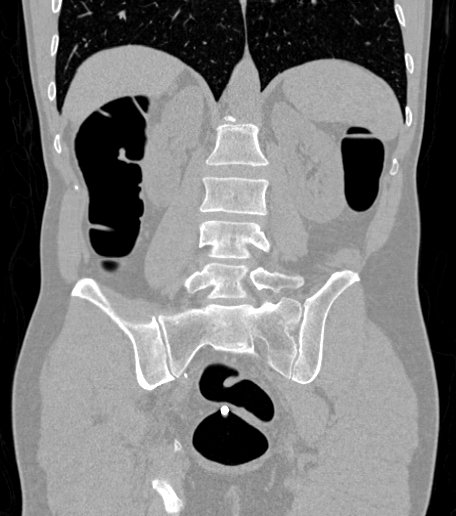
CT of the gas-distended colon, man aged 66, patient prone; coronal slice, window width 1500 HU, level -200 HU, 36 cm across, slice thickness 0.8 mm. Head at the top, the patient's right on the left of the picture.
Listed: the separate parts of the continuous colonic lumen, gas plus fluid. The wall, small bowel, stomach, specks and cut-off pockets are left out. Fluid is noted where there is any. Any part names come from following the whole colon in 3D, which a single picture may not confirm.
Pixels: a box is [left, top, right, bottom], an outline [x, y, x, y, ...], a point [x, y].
Colon lumen: 6 pieces.
1. Right colic (hepatic) flexure running into the ascending colon, on the patient's right: [75, 97, 145, 256]; 3.9 cm wide.
2. Right colic (hepatic) flexure, on the patient's right: [135, 96, 148, 111]; 0.7 cm wide.
3. Rectum, near the midline: [193, 410, 267, 464]; 3.7 cm wide; gas-filled; some tagged residue lies along the wall.
4. Rectum near the sigmoid colon, near the midline: outline [211, 366, 223, 366, 237, 373, 223, 380, 224, 388, 229, 388, 243, 380, 248, 380, 259, 387, 272, 403, 272, 417, 269, 420, 263, 420, 243, 405, 204, 396, 199, 383, 205, 370]; 2.0 cm wide.
5. Descending colon, on the patient's left: [342, 138, 383, 210]; 3.1 cm wide.
6. Descending colon, on the patient's left: [348, 127, 369, 133]; 0.4 cm wide.